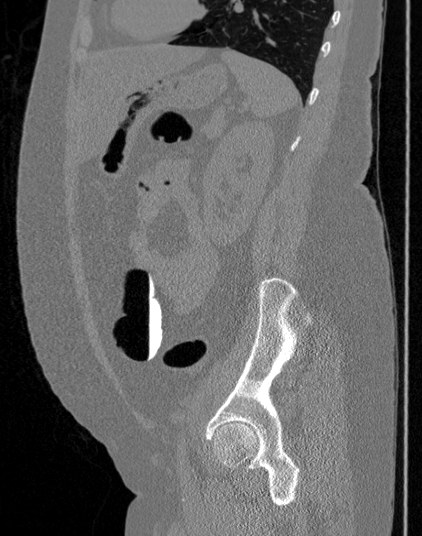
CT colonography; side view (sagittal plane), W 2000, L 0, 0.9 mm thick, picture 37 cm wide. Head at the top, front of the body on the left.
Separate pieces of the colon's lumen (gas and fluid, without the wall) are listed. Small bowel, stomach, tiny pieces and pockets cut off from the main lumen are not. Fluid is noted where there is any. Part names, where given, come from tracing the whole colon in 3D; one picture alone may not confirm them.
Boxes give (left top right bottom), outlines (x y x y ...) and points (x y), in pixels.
Patient supine (face up): fluid settles along the posterior wall.
The plane lies 7 cm left of the midline. The open lumen of the colon shows in 3 places.
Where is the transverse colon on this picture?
(114 270 161 360), 3.7 cm wide, fluid fills about 30%, tagged bright, near 1260 HU, up to 14 mm deep, fluid at (146 275 161 359).
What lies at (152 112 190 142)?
Splenic flexure, 2.1 cm wide.
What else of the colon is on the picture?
Sigmoid colon near the descending colon, (164 340 205 366), 2.0 cm wide.